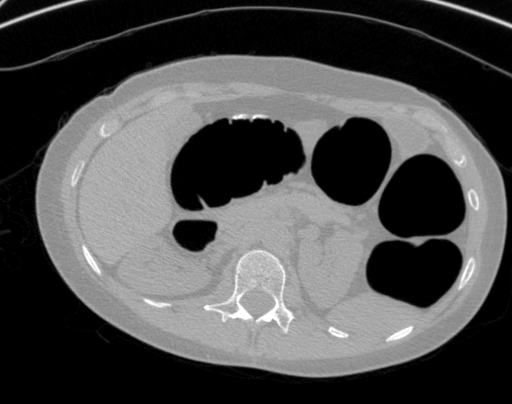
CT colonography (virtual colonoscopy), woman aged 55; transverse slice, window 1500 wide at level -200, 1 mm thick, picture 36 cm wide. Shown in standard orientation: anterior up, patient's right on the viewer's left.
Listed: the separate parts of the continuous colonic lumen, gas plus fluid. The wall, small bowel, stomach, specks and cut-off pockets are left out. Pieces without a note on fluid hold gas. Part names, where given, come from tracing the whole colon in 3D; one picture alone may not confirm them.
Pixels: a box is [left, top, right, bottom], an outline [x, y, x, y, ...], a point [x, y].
The fluid lies against the anterior wall of the bowel, so the patient is prone (face down).
Height: about 13 cm above the top of the iliac crests. 4 separate pieces of colon lumen.
1. Colon, near the midline: [171, 113, 304, 209]; 5.2 cm wide; under 5% fluid, contrast-tagged, about 210 HU, up to 6 mm deep, fluid at [231, 113, 267, 121].
2. Colon, on the patient's left: [312, 118, 390, 204]; 5.1 cm wide.
3. Colon, on the patient's left: [367, 239, 461, 306]; 4.0 cm wide.
4. Colon, on the patient's left: [379, 155, 464, 236]; 5.2 cm wide.